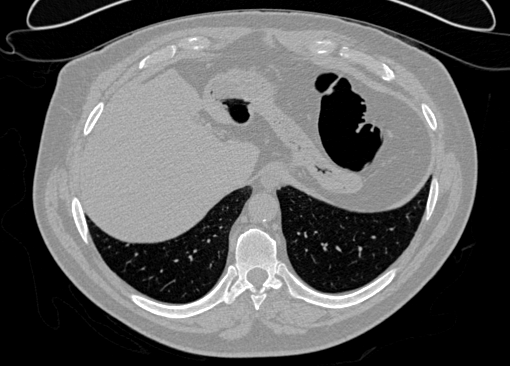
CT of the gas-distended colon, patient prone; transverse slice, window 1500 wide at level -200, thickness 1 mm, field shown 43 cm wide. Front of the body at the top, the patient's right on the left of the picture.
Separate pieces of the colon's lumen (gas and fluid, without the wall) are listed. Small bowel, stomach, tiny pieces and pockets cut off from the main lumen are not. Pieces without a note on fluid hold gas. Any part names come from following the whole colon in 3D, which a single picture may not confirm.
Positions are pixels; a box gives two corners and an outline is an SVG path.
Level: about 21 cm above the top of the iliac crests. The open lumen of the colon shows in 2 places.
Transverse colon near the splenic flexure, on the patient's left, at outline M330 73L334 74L337 77L324 90L320 91L317 89L315 84L317 78L323 74Z: 1.1 cm wide. Splenic flexure running into the transverse colon, on the patient's left, at outline M341 78L348 82L350 90L363 100L359 103L365 106L360 117L364 121L358 122L354 131L359 133L366 124L371 125L370 132L375 127L379 130L381 142L371 160L359 170L336 163L326 151L319 132L322 97L330 95Z: 3.4 cm wide.